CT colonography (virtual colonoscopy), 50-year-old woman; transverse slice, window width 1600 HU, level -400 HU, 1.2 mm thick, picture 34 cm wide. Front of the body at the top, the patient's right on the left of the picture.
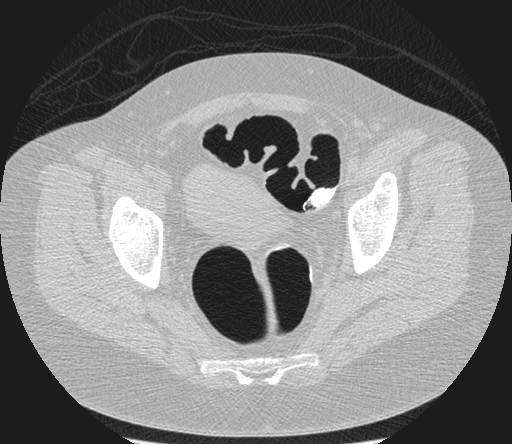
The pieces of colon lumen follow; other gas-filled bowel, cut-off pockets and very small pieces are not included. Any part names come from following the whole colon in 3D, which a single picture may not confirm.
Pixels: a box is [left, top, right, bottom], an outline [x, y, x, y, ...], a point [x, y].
The fluid lies against the posterior wall of the bowel, so the patient is supine (lying on the back).
The slice lies about 10 cm below the top of the iliac crests. Colon lumen: 3 pieces.
Rectosigmoid region, near the midline, at [193, 247, 264, 342]: 4.1 cm wide, gas only. Sigmoid colon, across the midline, at outline [254, 116, 279, 117, 294, 129, 298, 149, 286, 166, 295, 167, 297, 173, 290, 188, 294, 190, 303, 180, 312, 190, 311, 196, 316, 184, 306, 175, 305, 164, 309, 159, 319, 158, 311, 154, 312, 141, 318, 135, 336, 140, 338, 179, 325, 204, 314, 205, 309, 195, 301, 205, 302, 210, 294, 210, 268, 190, 268, 178, 279, 169, 264, 170, 277, 150, 275, 144, 264, 145, 256, 162, 250, 160, 249, 151, 244, 148, 243, 160, 236, 166, 203, 145, 206, 132, 216, 125, 226, 130, 224, 138, 230, 141, 237, 126]: 2.0 cm wide, about 5% fluid, contrast-tagged, about 1570 HU, up to 15 mm deep, fluid at [310, 185, 335, 206]. Rectosigmoid region, near the midline, at [267, 248, 310, 331]: 2.6 cm wide, gas, with bright residue at its wall.